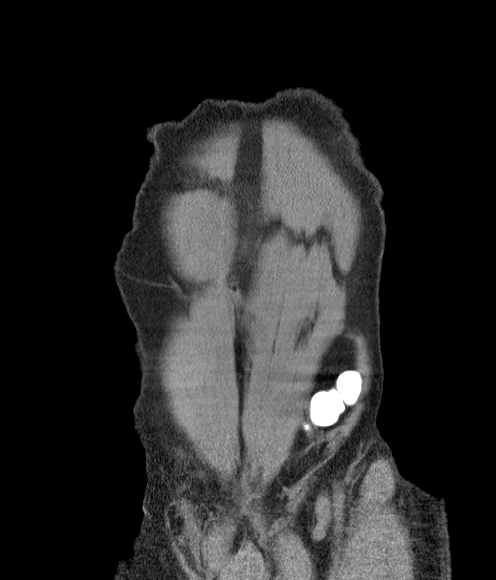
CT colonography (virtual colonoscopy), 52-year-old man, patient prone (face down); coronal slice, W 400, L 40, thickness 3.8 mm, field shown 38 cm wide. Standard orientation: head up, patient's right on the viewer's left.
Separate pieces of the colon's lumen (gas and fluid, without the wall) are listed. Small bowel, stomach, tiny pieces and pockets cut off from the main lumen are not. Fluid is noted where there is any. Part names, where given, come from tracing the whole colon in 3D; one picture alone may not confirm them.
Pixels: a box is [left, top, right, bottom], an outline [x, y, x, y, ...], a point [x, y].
The open lumen of the colon shows in one place.
| Part | Side | Place | Width | Content |
| --- | --- | --- | --- | --- |
| sigmoid colon | on the patient's left | outline [347, 372, 356, 373, 359, 378, 359, 391, 356, 398, 351, 402, 344, 403, 343, 408, 334, 421, 328, 425, 319, 425, 312, 417, 313, 397, 318, 393, 335, 391, 339, 377] | 2.1 cm | filled with fluid, tagged bright, near 1180 HU |